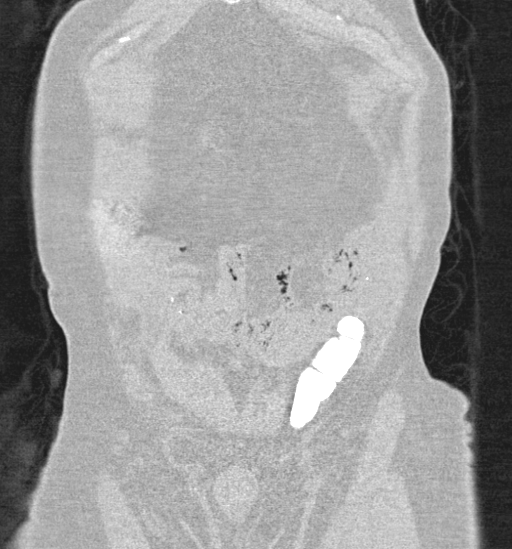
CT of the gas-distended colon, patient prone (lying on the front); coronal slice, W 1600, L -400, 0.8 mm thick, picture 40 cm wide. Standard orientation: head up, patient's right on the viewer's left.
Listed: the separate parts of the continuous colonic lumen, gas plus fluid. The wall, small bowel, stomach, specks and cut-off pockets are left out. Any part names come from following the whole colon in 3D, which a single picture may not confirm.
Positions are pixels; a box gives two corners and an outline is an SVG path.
The open lumen of the colon shows in 2 places.
| Part | Side | Place | Width | Content |
| --- | --- | --- | --- | --- |
| cecum | on the patient's right | x1=118 y1=220 x2=133 y2=237 | 0.7 cm | fluid-filled, almost no gas, near 110 HU |
| sigmoid colon | on the patient's left | outline M346 316H352L363 324L355 360L330 394L321 400L311 418L302 426H293L291 413L299 378L305 369L312 367L317 352L331 338L341 335L337 330L338 323Z | 2.7 cm | fluid-filled, almost no gas, contrast-tagged, about 1810 HU |